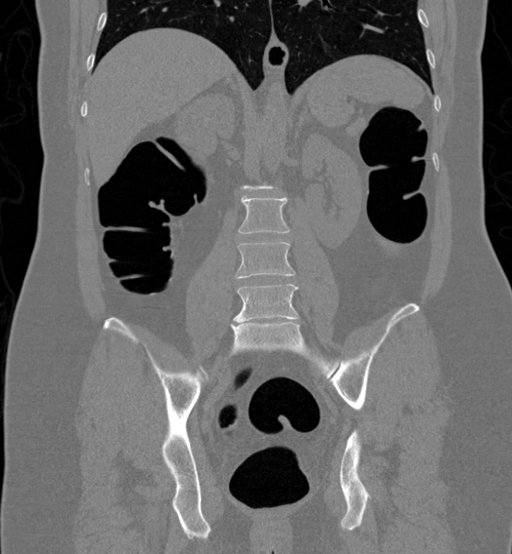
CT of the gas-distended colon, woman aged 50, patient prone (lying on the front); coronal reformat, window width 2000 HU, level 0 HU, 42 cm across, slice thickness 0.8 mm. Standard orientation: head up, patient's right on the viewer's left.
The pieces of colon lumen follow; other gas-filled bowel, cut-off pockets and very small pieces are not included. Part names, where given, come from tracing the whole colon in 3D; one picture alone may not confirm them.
Pixels: a box is [left, top, right, bottom], an outline [x, y, x, y, ...], a point [x, y].
Colon lumen: 4 pieces.
1. Right colic (hepatic) flexure running into the ascending colon, on the patient's right: outline [159, 138, 178, 145, 201, 172, 205, 190, 200, 201, 195, 192, 193, 204, 180, 215, 167, 211, 163, 198, 158, 204, 147, 202, 150, 208, 168, 217, 161, 225, 168, 227, 169, 242, 161, 250, 170, 252, 171, 268, 162, 290, 140, 293, 127, 289, 121, 281, 145, 275, 117, 276, 110, 263, 118, 260, 108, 256, 104, 237, 107, 231, 147, 229, 102, 224, 98, 194, 133, 147, 142, 142, 154, 144, 184, 171, 177, 158, 158, 142]; 4.4 cm wide; no fluid.
2. Rectum, near the midline: [230, 448, 308, 507]; 4.6 cm wide; no fluid.
3. Rectosigmoid region, near the midline: [249, 377, 318, 432]; 3.1 cm wide; gas only.
4. Descending colon, on the patient's left: [360, 107, 426, 242]; 4.3 cm wide; no fluid.